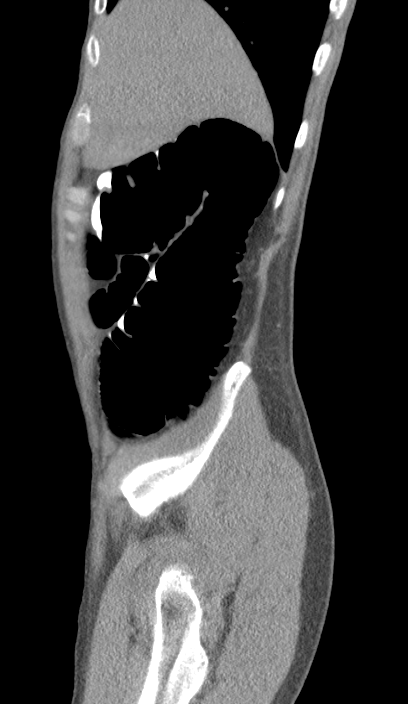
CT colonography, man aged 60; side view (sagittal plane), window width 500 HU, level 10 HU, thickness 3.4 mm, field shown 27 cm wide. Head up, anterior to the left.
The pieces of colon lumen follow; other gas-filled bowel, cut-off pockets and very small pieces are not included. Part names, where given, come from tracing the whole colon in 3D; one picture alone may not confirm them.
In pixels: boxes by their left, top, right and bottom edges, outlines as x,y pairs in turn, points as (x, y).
Patient prone (face down): fluid settles along the front wall.
The plane lies 10 cm right of the midline. Colon lumen: one piece.
Stretch from the transverse colon to the upper cecum or lowest ascending colon at outline (219,119,268,145,275,180,245,230,243,250,232,251,240,257,229,281,239,288,213,373,205,374,207,383,195,402,163,412,159,427,140,433,105,409,103,348,108,341,132,364,113,335,117,329,135,340,120,320,131,309,145,309,140,293,149,282,160,283,157,264,205,213,211,193,201,187,194,209,183,212,183,223,162,248,155,237,146,250,114,252,97,235,92,213,99,195,116,189,97,181,110,172,136,189,132,163,152,154,161,172,160,151,166,145,176,144,190,127,201,135,203,123): 5.8 cm wide, a little fluid, contrast-tagged, about 1040 HU, up to 9 mm deep, fluid at (l=97, t=172, r=113, b=187) and (l=92, t=195, r=104, b=236).